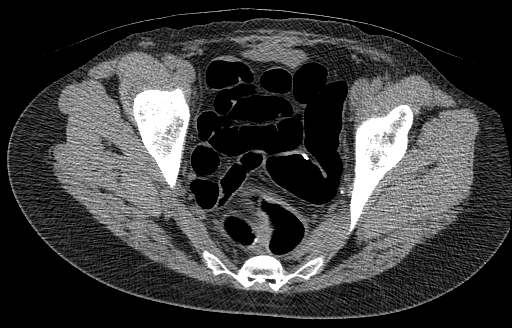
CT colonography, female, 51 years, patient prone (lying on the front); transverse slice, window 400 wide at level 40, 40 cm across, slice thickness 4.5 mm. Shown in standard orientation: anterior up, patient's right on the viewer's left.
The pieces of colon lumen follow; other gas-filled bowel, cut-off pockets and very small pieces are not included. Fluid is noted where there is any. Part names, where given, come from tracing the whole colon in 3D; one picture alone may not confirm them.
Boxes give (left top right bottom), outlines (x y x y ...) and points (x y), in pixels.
Height: about 9 cm below the top of the iliac crests. Colon lumen: 3 pieces.
Upper rectum or lowest sigmoid colon, near the midline, at (230 221 247 238): 0.8 cm wide. Sigmoid colon, on the patient's left, at outline (340 83 346 88 334 149 340 168 331 196 314 202 278 183 269 170 268 161 298 155 316 167 322 179 329 178 320 160 305 144 305 113 309 104 326 88): 2.7 cm wide. Upper rectum or lowest sigmoid colon, near the midline, at outline (274 208 278 208 276 209 293 216 302 227 300 229 302 232 299 239 289 249 280 252 274 252 271 249 272 240 280 224 279 219 274 216 275 214 273 213 275 212 271 210 274 210): 1.9 cm wide.